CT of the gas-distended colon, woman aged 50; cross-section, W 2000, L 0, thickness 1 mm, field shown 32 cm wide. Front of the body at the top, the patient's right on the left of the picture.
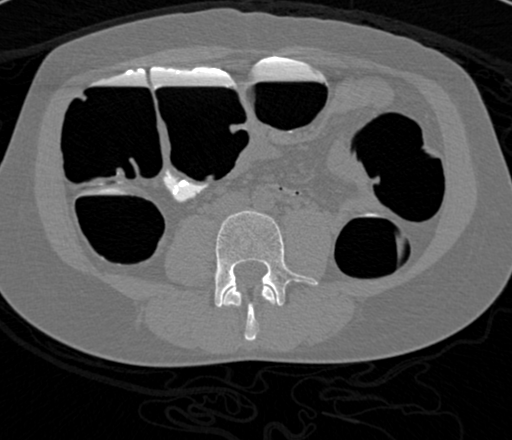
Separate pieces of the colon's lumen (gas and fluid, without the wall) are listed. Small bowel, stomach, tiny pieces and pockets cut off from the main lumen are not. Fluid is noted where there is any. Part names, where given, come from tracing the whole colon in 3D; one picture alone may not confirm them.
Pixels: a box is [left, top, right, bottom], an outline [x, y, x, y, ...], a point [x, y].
The fluid lies against the anterior wall of the bowel, so the patient is prone (face down).
Height: about 2 cm above the iliac crests. Colon lumen: 6 pieces.
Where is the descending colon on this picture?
On the patient's left, [335, 218, 396, 277], 3.6 cm wide.
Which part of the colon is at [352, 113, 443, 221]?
Transverse colon, 3.9 cm wide.
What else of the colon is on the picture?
Ascending colon, on the patient's right, [61, 68, 161, 182], 4.7 cm wide, about 10% fluid, contrast-tagged, about 480 HU, up to 13 mm deep, fluid at [90, 68, 151, 88].
Ascending colon, on the patient's right, [76, 188, 163, 262], 4.1 cm wide, about 5% fluid, tagged bright, near 320 HU, up to 6 mm deep, fluid at [79, 188, 128, 197].
Cecum, on the patient's right, [154, 66, 248, 180], 4.5 cm wide, fluid fills about 20%, tagged (670 HU), up to 15 mm deep, fluid at [154, 66, 234, 90].
Transverse colon, near the midline, [252, 56, 327, 129], 4.2 cm wide, fluid fills about 35%, contrast-tagged, about 530 HU, up to 19 mm deep, fluid at [252, 56, 327, 86].